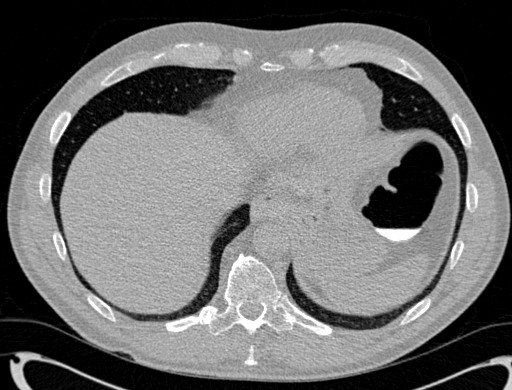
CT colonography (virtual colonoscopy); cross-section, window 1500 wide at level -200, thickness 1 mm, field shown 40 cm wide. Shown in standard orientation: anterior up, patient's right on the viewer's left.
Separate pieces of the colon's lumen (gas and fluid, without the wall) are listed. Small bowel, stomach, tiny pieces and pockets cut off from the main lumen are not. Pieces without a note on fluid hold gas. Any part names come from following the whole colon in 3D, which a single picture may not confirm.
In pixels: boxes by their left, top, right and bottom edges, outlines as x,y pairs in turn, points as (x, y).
Position: supine (face up), as the fluid layers on the back side.
Level: about 18 cm above the iliac crests. One piece of colon lumen.
1. Splenic flexure, on the patient's left: outline (423,142,438,151,442,167,435,173,440,184,418,231,407,239,391,240,376,230,362,210,368,206,377,187,393,194,398,191,389,182,390,171); 3.7 cm wide; 10% of it is fluid, tagged bright, near 820 HU, up to 12 mm deep, fluid at (l=376, t=226, r=418, b=241).
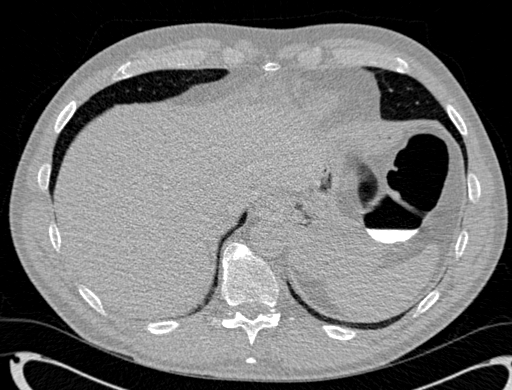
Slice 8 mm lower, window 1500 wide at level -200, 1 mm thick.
The open lumen of the colon shows in 3 places.
1. Descending colon, on the patient's left: (l=360, t=182, r=373, b=195); 0.5 cm wide.
2. Descending colon running into the splenic flexure, on the patient's left: outline (386,197,421,218,416,231,405,240,386,243,374,239,367,231,365,215,375,210); 3.0 cm wide; fluid fills about 35%, tagged (810 HU), up to 13 mm deep, fluid at (l=367, t=227, r=416, b=243).
3. Splenic flexure, on the patient's left: (l=387, t=134, r=447, b=211); 3.8 cm wide.
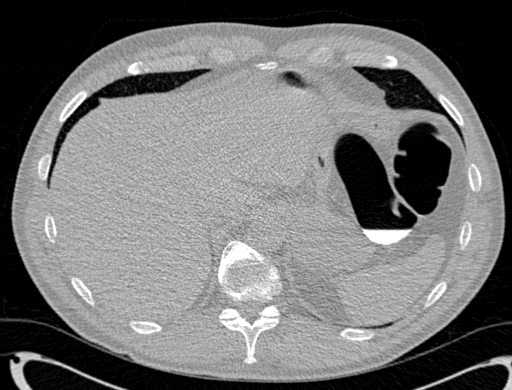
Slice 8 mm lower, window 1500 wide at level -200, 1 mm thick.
The open lumen of the colon shows in 2 places.
1. Descending colon running into the splenic flexure, on the patient's left: outline (348,134,361,137,380,160,393,194,388,202,392,214,399,219,403,216,399,210,401,204,416,217,408,233,395,242,372,241,358,220,335,160,338,143); 3.3 cm wide; about 15% fluid, contrast-tagged, about 830 HU, up to 14 mm deep, fluid at (l=363, t=227, r=409, b=244).
2. Splenic flexure running into the transverse colon, on the patient's left: (l=394, t=124, r=450, b=213); 3.5 cm wide.